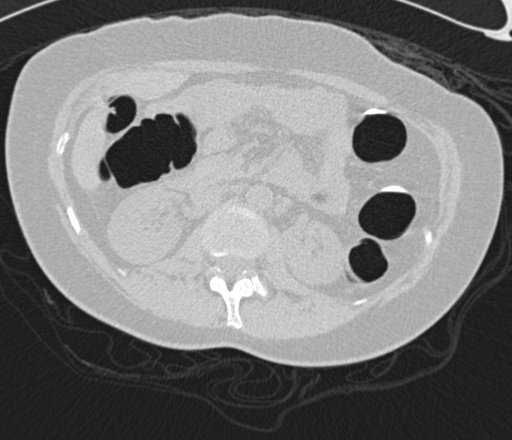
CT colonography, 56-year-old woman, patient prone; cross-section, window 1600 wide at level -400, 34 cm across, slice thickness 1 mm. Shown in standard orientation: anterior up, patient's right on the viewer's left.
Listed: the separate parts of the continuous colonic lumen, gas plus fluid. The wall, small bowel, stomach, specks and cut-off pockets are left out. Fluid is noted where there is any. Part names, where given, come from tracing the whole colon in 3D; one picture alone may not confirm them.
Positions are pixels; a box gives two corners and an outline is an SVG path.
Height: about 11 cm above the iliac crests. 5 separate pieces of colon lumen.
| Part | Side | Place | Width | Content |
| --- | --- | --- | --- | --- |
| hepatic flexure running into the ascending colon | on the patient's right | x1=100 y1=161 x2=109 y2=178 | 0.5 cm | gas |
| hepatic flexure | on the patient's right | x1=106 y1=114 x2=195 y2=187 | 3.5 cm | gas |
| descending colon near the left colic (splenic) flexure | on the patient's left | x1=349 y1=239 x2=386 y2=281 | 2.2 cm | gas |
| transverse colon | on the patient's left | x1=353 y1=115 x2=405 y2=161 | 3.0 cm | gas, with bright residue at its wall |
| left colic (splenic) flexure running into the transverse colon | on the patient's left | x1=359 y1=186 x2=414 y2=238 | 3.0 cm | fluid fills about 5%, tagged bright, near 550 HU, up to 5 mm deep, fluid at x1=381 y1=186 x2=406 y2=193 |